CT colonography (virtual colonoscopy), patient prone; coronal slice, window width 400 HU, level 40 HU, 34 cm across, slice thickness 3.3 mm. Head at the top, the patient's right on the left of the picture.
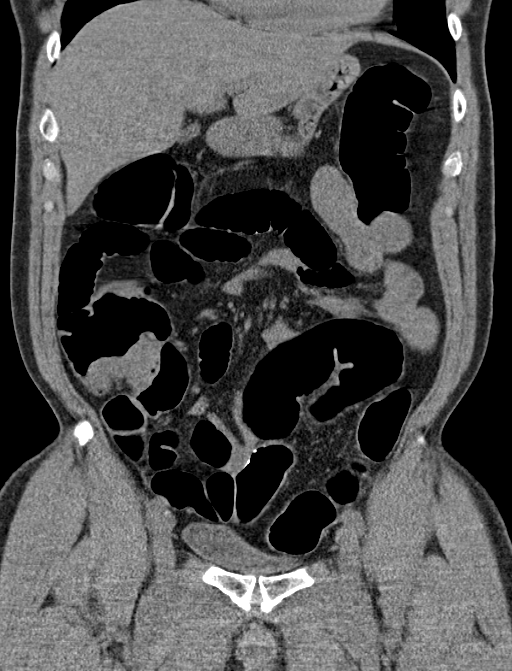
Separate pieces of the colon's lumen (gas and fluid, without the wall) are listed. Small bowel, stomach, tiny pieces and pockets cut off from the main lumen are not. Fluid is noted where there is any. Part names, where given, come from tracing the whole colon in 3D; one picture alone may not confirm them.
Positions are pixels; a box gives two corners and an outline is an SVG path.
9 separate pieces of colon lumen.
| Part | Side | Place | Width | Content |
| --- | --- | --- | --- | --- |
| cecum | on the patient's right | outline M129 283L144 287L153 296L145 301L161 308L168 323L167 334L152 342L140 357L118 369L90 360L83 371L78 370L63 341L71 335L60 333L56 327L59 319L81 311L86 312V318L93 317L97 311L93 304L98 301L93 298L95 295Z | 4.3 cm | about 25% fluid, not tagged, about 50 HU, fluid at x1=93 y1=283 x2=153 y2=301 and outline M144 329L154 331L157 338L160 340L152 342L148 346V350L140 357H134L128 364L120 366L118 369H115L113 366H104L102 362H92V360L100 354L109 355L124 353L137 339V336L135 335Z |
| transverse colon near the right colic (hepatic) flexure | on the patient's right | x1=97 y1=155 x2=171 y2=222 | 3.7 cm | gas |
| transverse colon | on the patient's right | outline M181 169L185 171L188 176L191 186V191L187 202V217L183 223L176 225L175 227H169L166 223L177 203V184Z | 1.1 cm | gas |
| sigmoid colon | near the midline | outline M271 447L285 448L290 454V462L282 470L276 487L264 503L252 515L241 516L238 509L237 478L258 449Z | 2.4 cm | gas |
| sigmoid colon | on the patient's left | outline M343 320L392 332L401 352L398 374L363 397L344 401L333 411L320 415L316 408L326 404L334 390L343 388L342 373L355 369L352 359L339 358V349L333 344L332 365L324 380L293 396L297 409L290 429L280 435L258 433L246 417L245 396L260 365L310 331Z | 3.3 cm | gas |
| sigmoid colon | on the patient's left | x1=270 y1=493 x2=333 y2=552 | 2.8 cm | gas |
| sigmoid colon | on the patient's left | x1=331 y1=476 x2=354 y2=500 | 1.5 cm | gas |
| splenic flexure running into the transverse colon | on the patient's left | outline M392 66L425 84L428 100L418 111L398 97L389 101L411 114L404 129H394L404 137L402 151H395L393 156L403 158L401 169L408 177L407 203L401 209L382 207L365 221L359 213L361 201L354 179L341 162L345 111L366 72L374 67Z | 3.6 cm | gas |
| junction of the sigmoid and descending colon | on the patient's left | outline M398 393L407 394L406 411L391 446L380 458H372L361 444L359 437L361 425L372 405L389 400Z | 2.4 cm | gas |